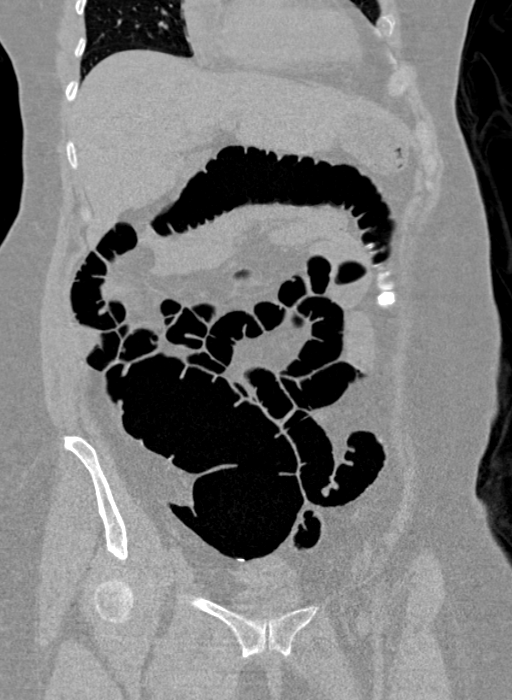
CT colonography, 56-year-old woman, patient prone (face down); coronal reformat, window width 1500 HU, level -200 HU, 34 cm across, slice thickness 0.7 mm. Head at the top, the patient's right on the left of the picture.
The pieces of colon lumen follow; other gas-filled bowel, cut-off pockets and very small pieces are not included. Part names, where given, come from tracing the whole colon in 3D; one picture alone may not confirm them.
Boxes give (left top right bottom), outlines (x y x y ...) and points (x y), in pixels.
2 separate pieces of colon lumen.
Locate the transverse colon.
Across the midline, outline (230 146 242 147 244 154 249 147 272 152 277 161 295 155 297 163 307 157 314 165 353 167 387 208 386 244 363 240 376 227 361 228 358 220 366 212 354 216 355 206 345 207 344 200 337 205 249 199 195 227 188 223 182 232 167 222 169 233 158 233 154 220), 3.5 cm wide, gas only.
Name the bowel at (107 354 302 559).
Stretch from the ascending colon to the cecum, 6.1 cm wide, gas only.